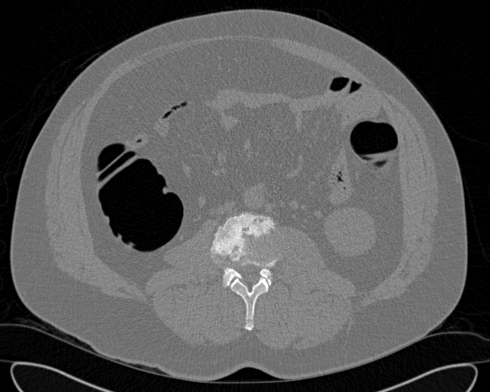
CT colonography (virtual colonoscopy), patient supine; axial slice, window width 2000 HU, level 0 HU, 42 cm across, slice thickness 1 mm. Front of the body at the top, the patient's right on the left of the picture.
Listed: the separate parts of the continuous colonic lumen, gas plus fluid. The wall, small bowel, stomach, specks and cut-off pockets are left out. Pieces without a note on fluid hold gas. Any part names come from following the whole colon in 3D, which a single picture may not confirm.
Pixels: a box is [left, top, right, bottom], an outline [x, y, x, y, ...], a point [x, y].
Level: about 5 cm above the top of the iliac crests. Colon lumen: 4 pieces.
| Part | Side | Place | Width |
| --- | --- | --- | --- |
| cecum | on the patient's right | outline [114, 144, 122, 145, 123, 150, 103, 168, 99, 169, 98, 164, 100, 154, 106, 147] | 1.2 cm |
| cecum near the ascending colon | on the patient's right | outline [128, 152, 133, 152, 134, 154, 103, 178, 99, 178, 101, 174] | 0.5 cm |
| ascending colon near the cecum | on the patient's right | [99, 159, 182, 250] | 5.1 cm |
| descending colon | on the patient's left | [351, 122, 396, 154] | 2.7 cm |
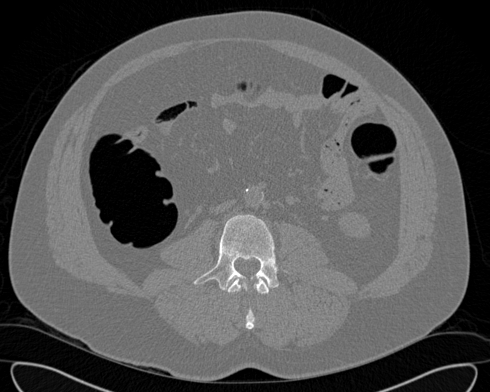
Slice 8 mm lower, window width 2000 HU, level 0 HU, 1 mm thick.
The open lumen of the colon shows in 3 places.
| Part | Side | Place | Width |
| --- | --- | --- | --- |
| stretch from the ascending colon to the cecum | on the patient's right | [90, 135, 176, 247] | 5.5 cm |
| descending colon | on the patient's left | [351, 123, 395, 157] | 2.6 cm |
| descending colon | on the patient's left | outline [387, 158, 392, 158, 392, 160, 390, 163, 386, 165, 383, 171, 377, 172, 371, 169, 369, 165, 370, 163, 381, 161] | 1.0 cm |
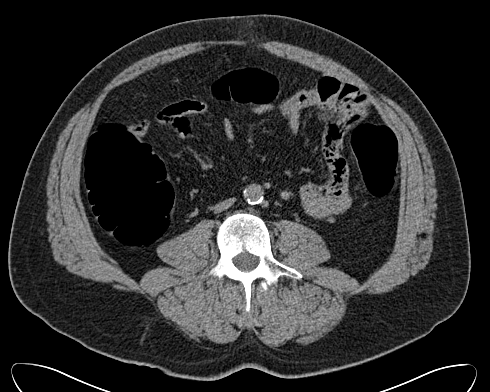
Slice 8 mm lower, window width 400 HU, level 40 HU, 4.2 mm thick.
Colon lumen: 4 pieces.
| Part | Side | Place | Width |
| --- | --- | --- | --- |
| stretch from the ascending colon to the cecum | on the patient's right | [85, 132, 172, 244] | 5.9 cm |
| sigmoid colon | near the midline | [216, 79, 228, 96] | 0.8 cm |
| sigmoid colon | near the midline | [230, 71, 277, 101] | 2.5 cm |
| descending colon | on the patient's left | [352, 125, 396, 193] | 3.5 cm |